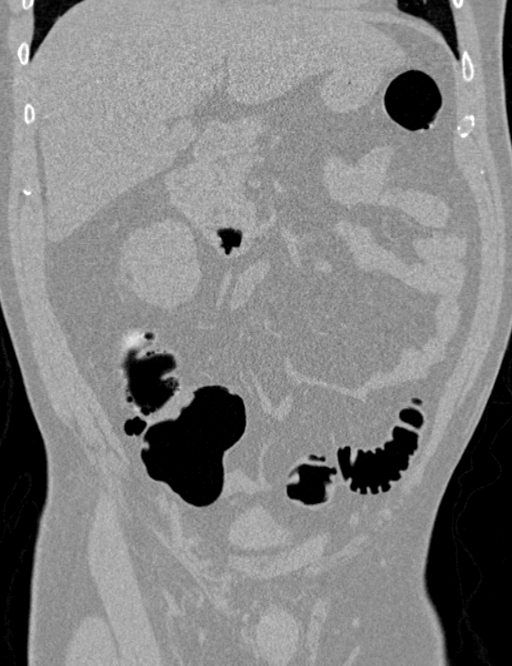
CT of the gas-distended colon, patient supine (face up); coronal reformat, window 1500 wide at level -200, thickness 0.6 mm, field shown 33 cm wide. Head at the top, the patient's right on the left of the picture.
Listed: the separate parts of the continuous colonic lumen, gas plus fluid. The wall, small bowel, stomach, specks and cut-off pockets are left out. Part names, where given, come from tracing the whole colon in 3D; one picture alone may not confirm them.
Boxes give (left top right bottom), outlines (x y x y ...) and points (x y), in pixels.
The open lumen of the colon shows in 8 places.
1. Ascending colon, on the patient's right: (123 330 150 347); 1.1 cm wide; fluid-filled, almost no gas, tagged (250 HU).
2. Cecum-ascending junction, on the patient's right: (125 417 145 435); 0.9 cm wide; filled with gas.
3. Cecum-ascending junction, on the patient's right: (127 353 176 413); 2.3 cm wide; a trace of fluid.
4. Cecum, on the patient's right: outline (214 386 241 399 244 427 237 440 222 452 218 495 209 504 195 505 167 482 150 476 142 451 150 448 145 438 150 427 176 421 198 389); 4.5 cm wide; filled with gas.
5. Sigmoid colon, on the patient's left: outline (303 464 311 467 334 468 335 472 330 472 328 474 328 481 323 483 324 493 322 501 307 504 300 498 290 497 288 495 288 486 297 484 300 481 298 468); 1.7 cm wide; gas only.
6. Sigmoid colon near the descending colon, on the patient's left: outline (396 427 416 434 416 447 412 453 407 454 406 467 399 469 399 477 396 480 390 478 387 481 389 487 385 491 379 483 377 492 372 492 368 485 365 487 366 492 361 492 358 486 353 490 352 477 345 478 343 475 339 449 349 448 348 461 352 467 359 451 370 451 373 454 377 448 383 451 385 444 394 440 393 432); 2.0 cm wide; no fluid.
7. Splenic flexure, on the patient's left: (385 70 440 129); 3.3 cm wide; gas-filled, no fluid.
8. Sigmoid-descending junction, on the patient's left: (400 409 421 426); 0.9 cm wide; gas only.